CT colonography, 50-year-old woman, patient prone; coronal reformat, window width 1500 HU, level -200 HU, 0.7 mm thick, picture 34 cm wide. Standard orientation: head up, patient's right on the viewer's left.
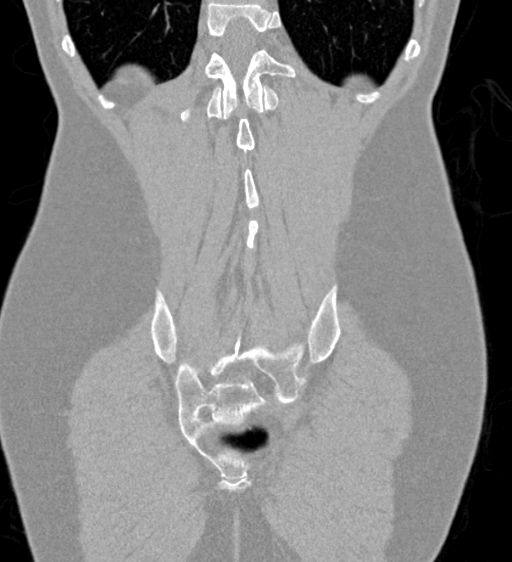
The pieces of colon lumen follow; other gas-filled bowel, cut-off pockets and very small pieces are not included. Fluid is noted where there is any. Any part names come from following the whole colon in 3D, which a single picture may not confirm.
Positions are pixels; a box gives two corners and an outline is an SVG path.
The open lumen of the colon shows in one place.
1. Rectum near the sigmoid colon, near the midline: outline M256 429L257 431L264 432L265 438L264 442L260 443L255 448L242 447L241 445H237L234 442H230L228 438L239 437L240 435H243L247 432H255Z; 1.1 cm wide.